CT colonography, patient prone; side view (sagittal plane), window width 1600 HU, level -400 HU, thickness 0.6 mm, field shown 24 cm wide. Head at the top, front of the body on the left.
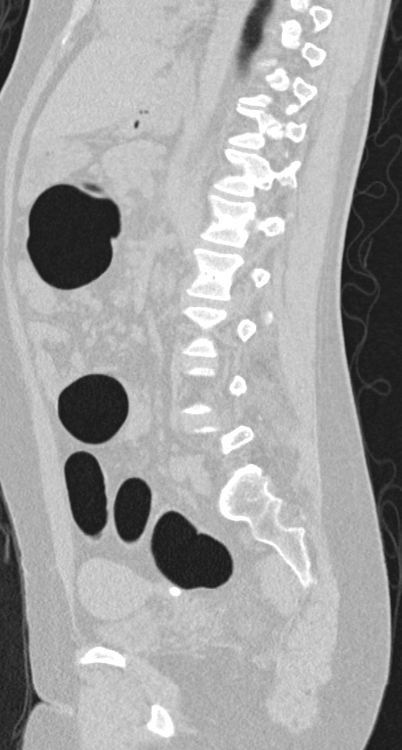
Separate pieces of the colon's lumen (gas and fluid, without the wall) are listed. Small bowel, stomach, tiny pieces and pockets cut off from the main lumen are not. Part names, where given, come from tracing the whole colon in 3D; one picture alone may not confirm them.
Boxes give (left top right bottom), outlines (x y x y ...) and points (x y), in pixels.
The plane lies 2 cm left of the midline. Colon lumen: 5 pieces.
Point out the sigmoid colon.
(59 374 127 443), 3.7 cm wide, gas only; (65 452 105 535), 2.1 cm wide, gas only; (115 478 150 540), 2.0 cm wide, gas-filled, no fluid; sigmoid colon near the rectum, (152 512 231 588), 3.1 cm wide, gas-filled, no fluid.
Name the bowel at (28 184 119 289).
Transverse colon, 4.8 cm wide, gas only.